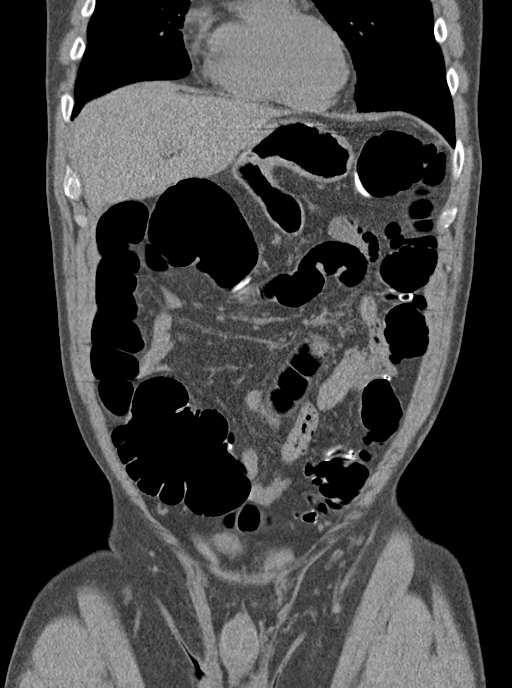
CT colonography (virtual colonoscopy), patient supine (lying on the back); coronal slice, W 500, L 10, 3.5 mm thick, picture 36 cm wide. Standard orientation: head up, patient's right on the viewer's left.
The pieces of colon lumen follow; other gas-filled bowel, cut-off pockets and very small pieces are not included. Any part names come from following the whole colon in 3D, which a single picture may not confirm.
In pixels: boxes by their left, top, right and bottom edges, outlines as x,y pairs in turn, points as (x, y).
12 separate pieces of colon lumen.
| Part | Side | Place | Width | Content |
| --- | --- | --- | --- | --- |
| cecum | on the patient's right | outline (155,378,170,379,183,387,187,400,172,412,174,416,188,409,193,418,198,411,199,419,204,411,214,410,225,421,220,444,241,465,243,469,240,467,239,471,249,483,244,500,233,508,217,514,196,512,185,500,189,489,186,478,181,481,181,499,165,502,160,495,165,480,152,494,139,486,141,475,135,479,129,474,128,465,137,461,139,455,134,454,124,462,118,448,127,439,115,444,113,433,134,417,138,387) | 4.6 cm | gas only |
| ascending colon near the hepatic flexure | on the patient's right | (l=148, t=247, r=164, b=267) | 0.9 cm | filled with gas |
| transverse colon running into the hepatic flexure | on the patient's right | (l=149, t=179, r=256, b=284) | 5.2 cm | gas-filled; some tagged residue lies along the wall |
| sigmoid colon | near the midline | (l=239, t=507, r=257, b=527) | 1.2 cm | filled with gas |
| sigmoid colon | on the patient's left | outline (333,460,337,460,340,467,345,470,351,469,356,464,366,470,366,476,362,484,356,487,351,493,353,495,347,499,335,494,325,495,321,492,320,488,322,486,331,485,332,481,325,474,319,474,318,467,321,463) | 1.8 cm | no fluid |
| left colic (splenic) flexure | on the patient's left | (l=358, t=132, r=423, b=195) | 3.6 cm | gas-filled; some tagged residue lies along the wall |
| sigmoid colon | on the patient's left | (l=362, t=380, r=400, b=440) | 2.4 cm | filled with gas |
| descending colon | on the patient's left | (l=382, t=246, r=435, b=291) | 2.3 cm | gas only |
| descending colon | on the patient's left | (l=385, t=304, r=427, b=354) | 2.3 cm | filled with gas |
| descending colon | on the patient's left | (l=414, t=296, r=424, b=308) | 0.6 cm | gas-filled, no fluid |
| left colic (splenic) flexure | on the patient's left | (l=426, t=145, r=435, b=161) | 0.7 cm | gas only |
| descending colon running into the left colic (splenic) flexure | on the patient's left | (l=426, t=154, r=442, b=182) | 1.0 cm | gas-filled, no fluid |